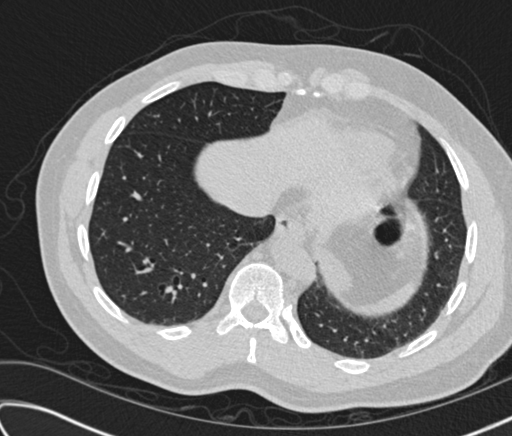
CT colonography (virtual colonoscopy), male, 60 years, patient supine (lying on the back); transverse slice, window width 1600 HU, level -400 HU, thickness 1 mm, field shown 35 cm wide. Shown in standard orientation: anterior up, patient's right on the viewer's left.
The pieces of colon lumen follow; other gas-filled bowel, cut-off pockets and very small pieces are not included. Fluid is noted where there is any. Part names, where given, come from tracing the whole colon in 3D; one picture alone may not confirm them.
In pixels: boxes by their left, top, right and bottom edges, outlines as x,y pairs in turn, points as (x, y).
Level: about 18 cm above the top of the iliac crests. Colon lumen: one piece.
1. Splenic flexure, on the patient's left: (l=375, t=219, r=399, b=244); 1.4 cm wide.